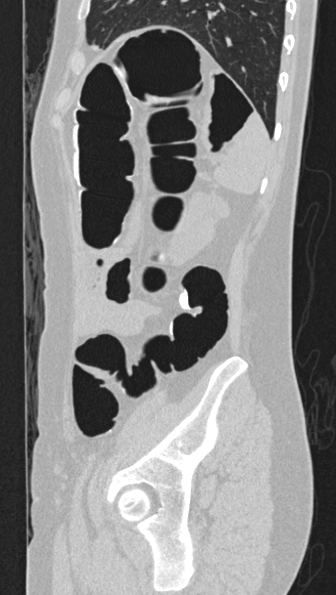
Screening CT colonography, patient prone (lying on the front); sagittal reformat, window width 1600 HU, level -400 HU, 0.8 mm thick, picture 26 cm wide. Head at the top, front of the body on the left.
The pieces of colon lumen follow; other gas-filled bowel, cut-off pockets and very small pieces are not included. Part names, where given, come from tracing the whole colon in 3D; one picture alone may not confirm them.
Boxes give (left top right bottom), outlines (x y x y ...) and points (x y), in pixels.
The plane lies 8 cm left of the midline. The open lumen of the colon shows in 8 places.
Transverse colon at (73 63 133 248): 4.3 cm wide, 5% of it is fluid, tagged (500 HU), up to 7 mm deep, fluid at (73 126 81 184) and (78 192 82 209). Sigmoid colon at (73 365 117 435): 3.1 cm wide, gas-filled, no fluid. Descending colon near the sigmoid colon at outline (197 266 213 269 220 275 227 301 226 327 191 366 176 370 170 363 170 371 163 372 151 358 155 381 135 396 117 378 118 370 110 373 108 369 79 361 78 347 99 335 109 335 123 348 124 367 130 377 132 367 137 367 145 356 145 345 150 340 167 336 172 342 175 318 183 313 195 317 203 311 200 304 185 308 179 301 186 288 182 283 185 275): 3.0 cm wide, a little fluid, contrast-tagged, about 1100 HU, up to 9 mm deep, fluid at (179 289 190 308). Left colic (splenic) flexure at (118 30 200 99): 4.8 cm wide, gas only. Descending colon at (143 267 165 291): 1.7 cm wide, gas only. Descending colon near the left colic (splenic) flexure at (148 108 195 143): 2.5 cm wide, gas only. Descending colon at (151 143 195 193): 2.7 cm wide, gas-filled, no fluid. Descending colon at (153 197 182 229): 2.0 cm wide, filled with gas.